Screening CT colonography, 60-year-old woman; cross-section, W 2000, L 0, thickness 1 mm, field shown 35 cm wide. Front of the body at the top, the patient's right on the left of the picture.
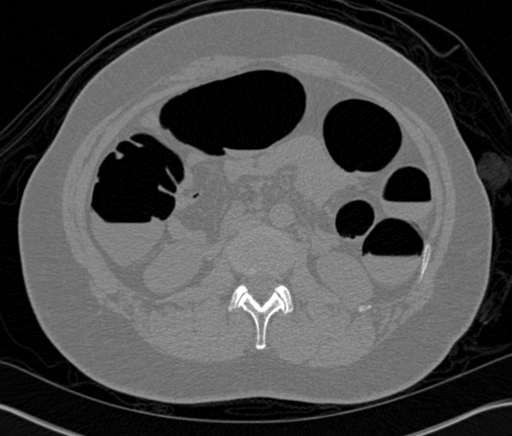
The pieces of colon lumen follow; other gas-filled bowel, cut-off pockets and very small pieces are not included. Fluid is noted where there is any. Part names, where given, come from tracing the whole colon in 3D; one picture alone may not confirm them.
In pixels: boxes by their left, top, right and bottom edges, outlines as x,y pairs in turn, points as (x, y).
The fluid lies against the posterior wall of the bowel, so the patient is supine (lying on the back).
Height: about 9 cm above the iliac crests. The open lumen of the colon shows in 6 places.
| Part | Side | Place | Width | Content |
| --- | --- | --- | --- | --- |
| ascending colon | on the patient's right | (l=90, t=134, r=183, b=264) | 4.3 cm | about 30% fluid, untagged (30 HU), up to 41 mm deep, fluid at (l=90, t=205, r=160, b=264) |
| transverse colon | near the midline | (l=160, t=70, r=305, b=158) | 5.3 cm | a little fluid, untagged (50 HU), up to 8 mm deep, fluid at (l=229, t=148, r=259, b=158) |
| transverse colon | on the patient's left | (l=324, t=99, r=400, b=171) | 4.7 cm | gas |
| sigmoid colon | on the patient's left | (l=336, t=201, r=373, b=237) | 2.2 cm | gas |
| descending colon | on the patient's left | (l=363, t=219, r=424, b=284) | 4.0 cm | about 45% fluid, not tagged, about 50 HU, up to 24 mm deep, fluid at (l=363, t=250, r=424, b=284) |
| sigmoid colon | on the patient's left | (l=379, t=167, r=435, b=218) | 3.0 cm | about 40% fluid, not tagged, about 50 HU, up to 19 mm deep, fluid at (l=379, t=192, r=435, b=218) |